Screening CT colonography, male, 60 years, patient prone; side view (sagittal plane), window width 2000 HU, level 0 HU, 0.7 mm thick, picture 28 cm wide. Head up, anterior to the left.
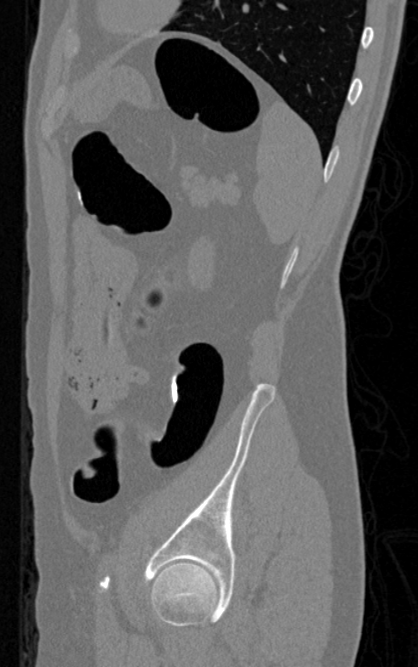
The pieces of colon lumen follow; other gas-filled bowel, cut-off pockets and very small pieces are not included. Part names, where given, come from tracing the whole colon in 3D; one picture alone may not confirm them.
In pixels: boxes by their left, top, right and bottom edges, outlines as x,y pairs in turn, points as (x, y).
The plane lies 8 cm left of the midline. The open lumen of the colon shows in 4 places.
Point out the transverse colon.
Outline (93,132,104,134,124,162,162,194,170,216,161,229,128,232,120,225,102,223,95,213,88,212,74,178,73,152), 3.9 cm wide, filled with gas.
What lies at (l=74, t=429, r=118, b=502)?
Sigmoid colon, 1.8 cm wide, gas-filled, no fluid.
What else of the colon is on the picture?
Descending colon near the sigmoid colon, outline (194,344,210,345,220,357,222,384,218,404,198,449,180,462,160,466,152,456,152,443,160,442,167,432,176,406,172,400,172,377,186,370,179,358), 3.1 cm wide, a little fluid, tagged bright, near 1630 HU, up to 6 mm deep, fluid at (l=171, t=374, r=179, b=401).
Descending colon running into the splenic flexure, (l=156, t=39, r=258, b=130), 4.3 cm wide, no fluid.